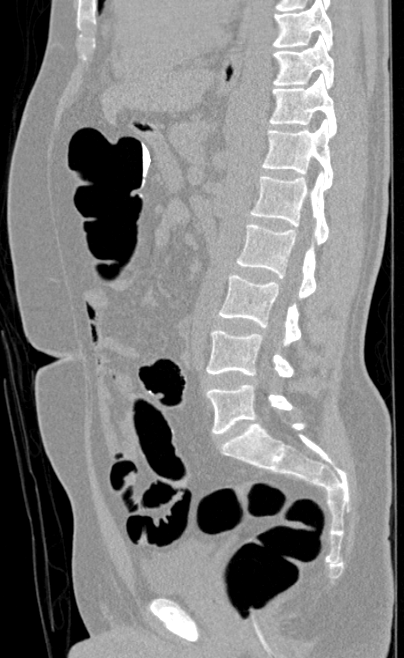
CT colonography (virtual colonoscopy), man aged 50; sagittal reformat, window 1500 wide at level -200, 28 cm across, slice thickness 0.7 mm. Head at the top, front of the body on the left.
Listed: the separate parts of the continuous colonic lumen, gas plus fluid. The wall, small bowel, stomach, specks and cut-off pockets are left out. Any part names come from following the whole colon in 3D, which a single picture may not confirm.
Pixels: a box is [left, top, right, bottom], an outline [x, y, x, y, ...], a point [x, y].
Patient supine: fluid settles along the posterior wall.
The plane lies 1 cm left of the midline. Colon lumen: 6 pieces.
1. Transverse colon: outline [83, 128, 99, 132, 111, 145, 122, 138, 133, 138, 143, 143, 150, 160, 141, 178, 143, 185, 129, 192, 130, 197, 137, 195, 141, 201, 134, 248, 127, 262, 110, 279, 103, 277, 97, 266, 118, 261, 97, 258, 90, 250, 84, 223, 97, 217, 84, 216, 74, 200, 78, 187, 93, 184, 69, 166, 70, 141]; 3.6 cm wide; a little fluid, tagged bright, near 1350 HU, up to 7 mm deep, fluid at [141, 146, 150, 177].
2. Sigmoid colon: outline [139, 400, 152, 406, 166, 422, 170, 430, 170, 443, 174, 455, 183, 466, 183, 474, 180, 478, 164, 477, 148, 462, 135, 426, 135, 404]; 2.2 cm wide; filled with gas.
3. Sigmoid colon: outline [159, 360, 168, 360, 176, 365, 179, 370, 178, 375, 183, 379, 184, 383, 181, 385, 180, 400, 176, 404, 164, 404, 161, 399, 165, 397, 165, 394, 161, 391, 154, 392, 147, 389, 139, 375, 141, 368, 151, 367]; 2.1 cm wide; gas-filled, no fluid.
4. Sigmoid colon: [198, 489, 241, 533]; 2.7 cm wide; gas-filled, no fluid.
5. Rectum near the sigmoid colon: outline [301, 500, 311, 501, 321, 511, 317, 554, 307, 561, 283, 554, 284, 560, 295, 565, 296, 580, 262, 606, 250, 605, 243, 617, 229, 596, 228, 565, 244, 545, 263, 547, 259, 535, 275, 527, 314, 532, 315, 526, 286, 516, 294, 503]; 3.9 cm wide; filled with gas.
6. Upper rectum or lowest sigmoid colon: [249, 483, 284, 515]; 1.9 cm wide; filled with gas.